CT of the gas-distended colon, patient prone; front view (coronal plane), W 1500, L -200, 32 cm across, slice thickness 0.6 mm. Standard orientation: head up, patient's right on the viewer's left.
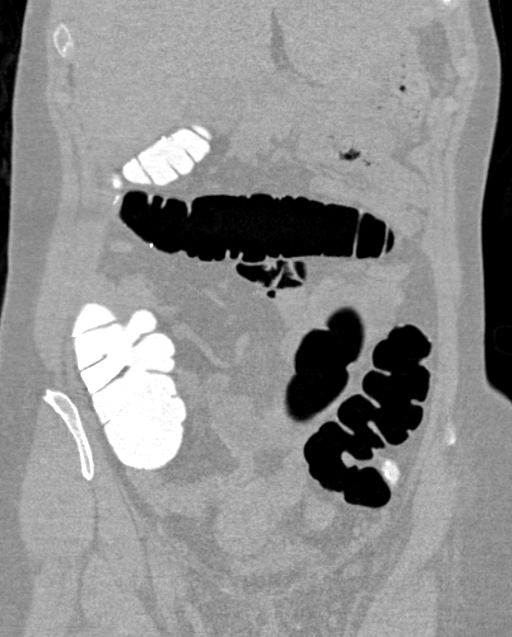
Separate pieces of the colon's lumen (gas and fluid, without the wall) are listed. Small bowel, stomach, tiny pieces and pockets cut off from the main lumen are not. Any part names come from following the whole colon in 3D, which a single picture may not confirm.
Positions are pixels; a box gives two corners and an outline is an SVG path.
The open lumen of the colon shows in 7 places.
1. Cecum, on the patient's right: x1=72 y1=304 x2=185 y2=467; 5.0 cm wide; filled with fluid, tagged bright, near 630 HU.
2. Transverse colon, across the midline: x1=121 y1=192 x2=357 y2=261; 3.7 cm wide; filled with gas.
3. Transverse colon, on the patient's right: outline M193 126L203 127L210 138L207 141L208 152L192 164L189 172L179 174L167 183L127 180L123 167L128 161L162 137L174 134L181 128L191 130Z; 2.6 cm wide; fluid-filled, almost no gas, contrast-tagged, about 560 HU.
4. Sigmoid colon, on the patient's left: outline M344 310L355 315L361 332L359 350L344 367L345 383L320 410L297 419L288 402V388L297 374V352L307 334L329 331L332 317Z; 3.1 cm wide; filled with gas.
5. Sigmoid colon, on the patient's left: outline M406 325L429 343L417 361L428 374L425 396L409 401L421 408L420 420L396 444L367 420L382 447L372 445L370 458L341 451L347 469H375L389 491L382 505L356 504L312 475L305 445L327 422L355 434L338 416L354 395L381 407L363 381L370 371L392 374L374 364L373 353L393 329Z; 2.5 cm wide; gas-filled, no fluid.
6. Transverse colon, on the patient's left: x1=357 y1=214 x2=384 y2=257; 1.6 cm wide; no fluid.
7. Sigmoid colon, on the patient's left: x1=383 y1=462 x2=398 y2=478; 0.9 cm wide; filled with fluid, tagged (440 HU).